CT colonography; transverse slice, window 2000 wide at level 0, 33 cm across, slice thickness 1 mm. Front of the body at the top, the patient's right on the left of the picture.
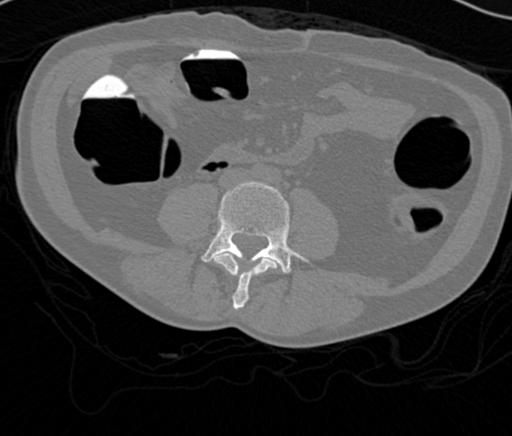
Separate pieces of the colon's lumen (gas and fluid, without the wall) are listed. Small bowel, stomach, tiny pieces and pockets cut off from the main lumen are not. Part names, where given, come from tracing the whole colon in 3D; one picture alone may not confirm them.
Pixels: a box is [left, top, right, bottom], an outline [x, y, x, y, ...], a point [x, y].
Patient prone: fluid settles along the front wall.
Height: about 2 cm above the top of the iliac crests. The open lumen of the colon shows in 5 places.
| Part | Side | Place | Width | Content |
| --- | --- | --- | --- | --- |
| ascending colon near the cecum | on the patient's right | [74, 75, 162, 183] | 4.2 cm | fluid fills about 15%, contrast-tagged, about 1000 HU, up to 16 mm deep, fluid at [84, 75, 133, 99] |
| hepatic flexure | on the patient's right | [164, 140, 179, 176] | 0.9 cm | filled with gas |
| transverse colon near the hepatic flexure | near the midline | [181, 49, 247, 100] | 2.4 cm | fluid fills about 15%, tagged (1060 HU), up to 8 mm deep, fluid at [184, 49, 237, 60] |
| transverse colon | on the patient's left | [395, 117, 469, 188] | 4.2 cm | filled with gas |
| descending colon | on the patient's left | [411, 209, 441, 230] | 1.3 cm | no fluid |